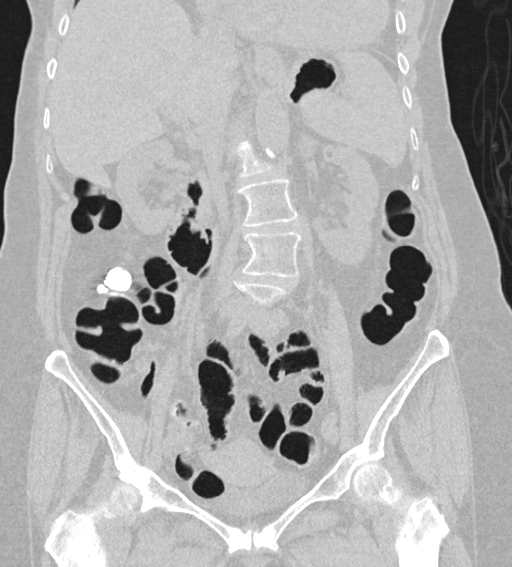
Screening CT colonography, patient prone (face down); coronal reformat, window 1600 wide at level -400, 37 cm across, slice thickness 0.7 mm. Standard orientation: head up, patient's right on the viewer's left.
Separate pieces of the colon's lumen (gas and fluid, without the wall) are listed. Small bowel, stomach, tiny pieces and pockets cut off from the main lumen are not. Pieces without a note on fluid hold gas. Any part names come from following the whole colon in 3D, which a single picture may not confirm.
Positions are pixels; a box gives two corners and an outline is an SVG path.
The open lumen of the colon shows in 7 places.
Hepatic flexure, on the patient's right, at outline M80 179L87 183L88 187L84 194L85 196H104L118 204L120 207V218L115 226L103 228L99 225L105 209L103 205L96 214L88 212L86 214L92 226L87 232H80L74 227L72 214L79 204V197L75 194V185Z: 1.3 cm wide. Cecum-ascending junction, on the patient's right, at outline M116 299L131 302L137 311L136 320L121 321L118 323L119 326L127 332H141L138 340L130 348L129 357L123 361L105 356L92 348L83 347L76 338L78 331L96 337L103 332L101 325H78L77 317L81 310L88 308L101 311L107 307L109 300Z: 2.2 cm wide. Cecum, on the patient's right, at x1=92 y1=364 x2=118 y2=381: 1.1 cm wide. Ascending colon, on the patient's right, at x1=105 y1=270 x2=129 y2=290: 1.4 cm wide, filled with fluid, tagged (3000 HU). Sigmoid colon, on the patient's left, at x1=280 y1=433 x2=309 y2=463: 1.9 cm wide. Sigmoid-descending junction, on the patient's left, at outline M403 246L420 251L430 267V273L421 283L422 296L412 302L413 316L386 342H373L365 335L362 318L378 305L384 308L387 316L393 314L383 295L394 292L388 286L386 277L391 269L392 252Z: 2.6 cm wide. Descending colon, on the patient's left, at x1=386 y1=190 x2=413 y2=235: 1.5 cm wide.